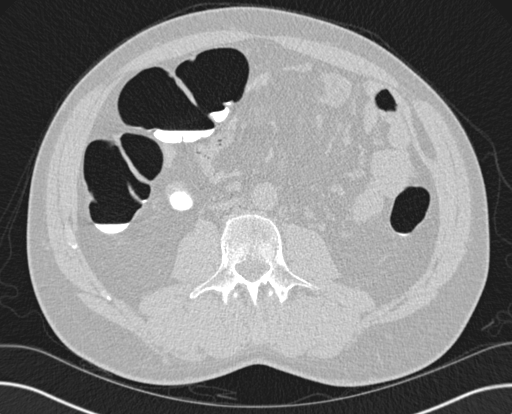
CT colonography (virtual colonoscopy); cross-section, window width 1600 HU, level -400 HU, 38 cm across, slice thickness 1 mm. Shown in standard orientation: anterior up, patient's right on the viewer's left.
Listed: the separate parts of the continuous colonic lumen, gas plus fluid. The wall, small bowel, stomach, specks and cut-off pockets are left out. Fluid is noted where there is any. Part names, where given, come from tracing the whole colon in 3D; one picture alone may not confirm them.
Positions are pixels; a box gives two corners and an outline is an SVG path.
Patient supine (lying on the back): fluid settles along the back wall.
Height: about 4 cm above the top of the iliac crests. The open lumen of the colon shows in 4 places.
1. Ascending colon, on the patient's right: outline M98 140L107 142L110 147L116 146L132 175L149 187L147 197L141 198L126 182L129 195L140 206L127 225L115 232L97 227L89 207L97 201L85 179L84 160L87 147Z; 3.2 cm wide; 5% of it is fluid, tagged bright, near 930 HU, up to 8 mm deep, fluid at x1=96 y1=222 x2=128 y2=232.
2. Transverse colon, on the patient's right: outline M223 48L241 53L248 72L241 96L235 101L230 99L228 104L221 103L227 110L225 117L217 121L211 111L206 114L213 123L209 135L197 142H164L153 134L154 127L123 120L118 107L123 88L140 72L154 67L165 71L197 107L193 93L176 69L185 61L193 62L205 51Z; 4.2 cm wide; 10% of it is fluid, tagged bright, near 1120 HU, up to 11 mm deep, fluid at x1=211 y1=108 x2=227 y2=121 and x1=152 y1=128 x2=213 y2=142.
3. Ascending colon, on the patient's right: outline M124 134L143 136L158 146L162 159L161 166L159 171L151 179L139 171L126 153L121 141V137Z; 2.2 cm wide.
4. Descending colon, on the patient's left: x1=391 y1=187 x2=428 y2=232; 2.4 cm wide.